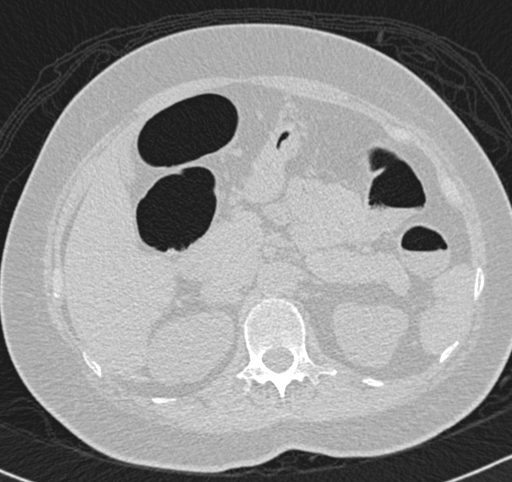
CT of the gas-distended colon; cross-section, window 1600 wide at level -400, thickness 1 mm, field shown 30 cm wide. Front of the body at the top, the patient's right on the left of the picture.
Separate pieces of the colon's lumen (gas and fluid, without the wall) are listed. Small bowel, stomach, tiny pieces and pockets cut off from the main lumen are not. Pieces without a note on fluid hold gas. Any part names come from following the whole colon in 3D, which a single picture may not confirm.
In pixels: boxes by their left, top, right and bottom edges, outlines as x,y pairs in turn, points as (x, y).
Patient supine: fluid settles along the back wall.
The slice lies about 11 cm above the top of the iliac crests. Colon lumen: 4 pieces.
1. Ascending colon near the right colic (hepatic) flexure, on the patient's right: (l=137, t=167, r=215, b=250); 4.0 cm wide.
2. Transverse colon near the right colic (hepatic) flexure, on the patient's right: (l=138, t=94, r=236, b=166); 3.4 cm wide.
3. Transverse colon, on the patient's left: (l=369, t=150, r=424, b=221); 3.0 cm wide; 20% of it is fluid, untagged (20 HU), up to 11 mm deep, fluid at (l=374, t=204, r=419, b=221).
4. Descending colon, on the patient's left: (l=402, t=227, r=448, b=276); 2.6 cm wide; about 55% fluid, untagged (30 HU), up to 17 mm deep, fluid at (l=403, t=248, r=448, b=276).
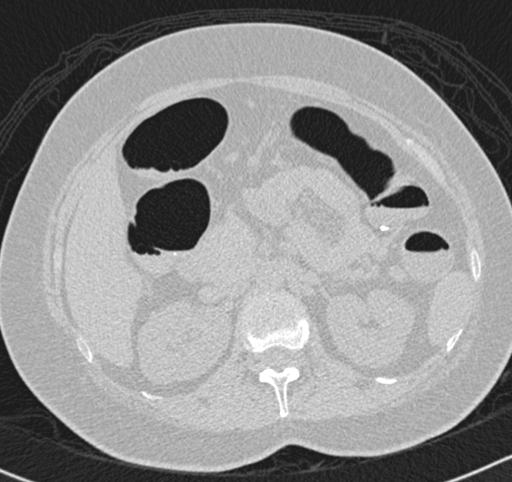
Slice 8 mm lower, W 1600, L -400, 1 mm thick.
5 separate pieces of colon lumen.
1. Transverse colon near the right colic (hepatic) flexure, on the patient's right: (l=123, t=98, r=227, b=178); 3.6 cm wide; about 5% fluid, not tagged, about 40 HU, up to 6 mm deep, fluid at (l=136, t=168, r=183, b=178).
2. Ascending colon, on the patient's right: (l=129, t=179, r=209, b=275); 3.9 cm wide; about 15% fluid, not tagged, about 50 HU, up to 16 mm deep, fluid at (l=133, t=249, r=189, b=275).
3. Transverse colon, on the patient's left: outline (307,107,333,113,351,134,390,160,393,173,380,192,370,198,336,157,295,134,291,123,293,116); 2.2 cm wide.
4. Transverse colon, on the patient's left: (l=373, t=186, r=427, b=226); 1.9 cm wide; 55% of it is fluid, untagged (40 HU), up to 13 mm deep, fluid at (l=373, t=205, r=425, b=226).
5. Descending colon, on the patient's left: (l=406, t=232, r=447, b=277); 2.4 cm wide; 60% of it is fluid, not tagged, about 30 HU, up to 18 mm deep, fluid at (l=406, t=248, r=447, b=277).
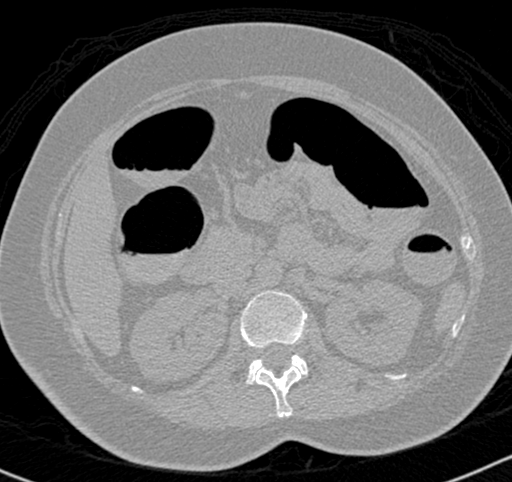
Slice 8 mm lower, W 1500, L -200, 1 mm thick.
4 separate pieces of colon lumen.
1. Transverse colon near the right colic (hepatic) flexure, on the patient's right: (l=113, t=107, r=212, b=186); 4.0 cm wide; about 15% fluid, untagged (40 HU), up to 12 mm deep, fluid at (l=118, t=167, r=184, b=186).
2. Ascending colon, on the patient's right: (l=119, t=187, r=202, b=283); 4.0 cm wide; 30% of it is fluid, untagged (60 HU), up to 20 mm deep, fluid at (l=119, t=250, r=190, b=283).
3. Transverse colon, on the patient's left: outline (298,98,339,107,391,147,423,190,427,199,425,211,410,222,375,217,372,208,338,179,331,163,312,159,296,141,286,160,273,158,267,145,272,116,280,105); 3.5 cm wide; fluid fills about 10%, untagged (30 HU), up to 11 mm deep, fluid at (l=371, t=204, r=425, b=222).
4. Descending colon, on the patient's left: (l=409, t=235, r=451, b=282); 2.5 cm wide; about 70% fluid, untagged (40 HU), up to 20 mm deep, fluid at (l=409, t=249, r=451, b=282).